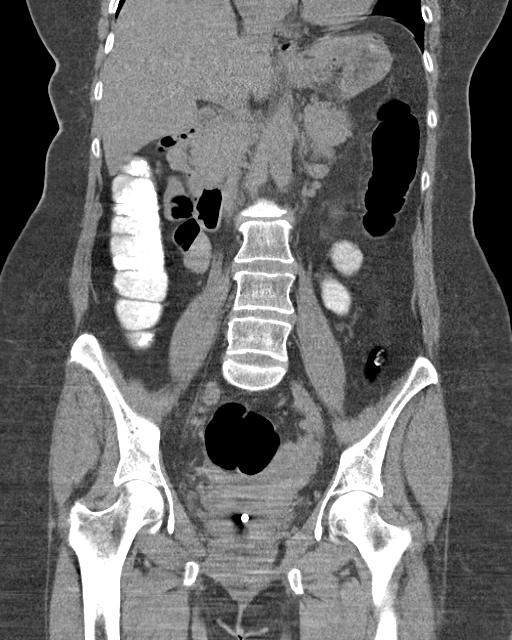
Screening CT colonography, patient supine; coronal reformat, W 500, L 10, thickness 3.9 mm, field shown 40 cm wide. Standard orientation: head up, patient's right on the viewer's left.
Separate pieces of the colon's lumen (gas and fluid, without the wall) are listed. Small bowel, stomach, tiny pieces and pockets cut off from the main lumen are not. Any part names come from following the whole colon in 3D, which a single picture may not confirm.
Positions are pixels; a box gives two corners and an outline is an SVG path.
4 separate pieces of colon lumen.
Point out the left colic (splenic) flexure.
On the patient's left, x1=380 y1=103 x2=406 y2=118, 1.1 cm wide, no fluid.
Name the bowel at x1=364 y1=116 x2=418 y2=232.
Descending colon near the left colic (splenic) flexure, 3.5 cm wide, no fluid.
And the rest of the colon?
Ascending colon, on the patient's right, x1=111 y1=158 x2=166 y2=346, 3.9 cm wide, filled with fluid, contrast-tagged, about 370 HU.
Rectosigmoid region, near the midline, x1=206 y1=406 x2=277 y2=473, 3.6 cm wide, filled with gas.